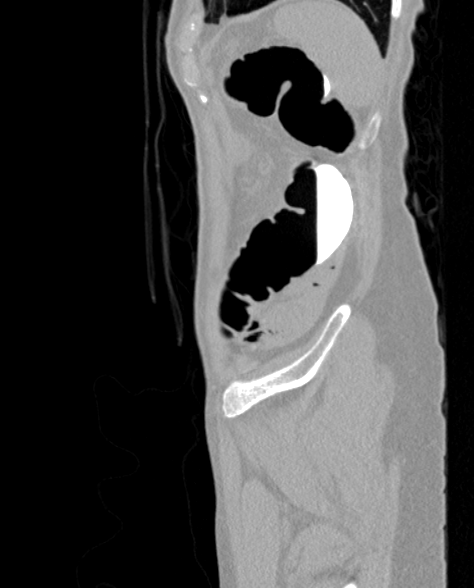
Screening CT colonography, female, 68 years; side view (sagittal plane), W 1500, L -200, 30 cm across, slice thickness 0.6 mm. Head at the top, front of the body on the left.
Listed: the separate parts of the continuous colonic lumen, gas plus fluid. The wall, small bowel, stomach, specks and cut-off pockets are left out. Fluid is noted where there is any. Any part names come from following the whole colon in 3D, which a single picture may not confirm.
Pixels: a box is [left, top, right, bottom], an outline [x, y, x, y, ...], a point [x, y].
The fluid lies against the back wall of the bowel, so the patient is supine.
The plane lies 12 cm left of the midline. The open lumen of the colon shows in 2 places.
1. Transverse colon: outline [305, 164, 311, 170, 336, 168, 348, 184, 352, 200, 348, 230, 320, 263, 290, 276, 279, 290, 267, 285, 265, 299, 256, 300, 247, 292, 231, 290, 232, 295, 247, 304, 246, 323, 236, 330, 221, 318, 230, 270, 246, 248, 253, 229, 263, 220, 275, 224, 275, 216, 281, 210, 306, 213, 305, 208, 289, 204, 285, 196, 295, 181, 297, 169]; 3.6 cm wide; about 30% fluid, tagged (1300 HU), up to 25 mm deep, fluid at [313, 168, 352, 263].
2. Descending colon running into the left colic (splenic) flexure: outline [275, 46, 301, 51, 322, 78, 319, 103, 325, 105, 336, 100, 348, 115, 353, 134, 343, 150, 307, 144, 284, 127, 279, 108, 292, 86, 290, 80, 281, 83, 273, 110, 266, 116, 252, 112, 246, 101, 228, 93, 225, 82, 231, 76, 233, 63, 244, 61, 247, 54]; 2.9 cm wide; gas-filled; some tagged residue lies along the wall.